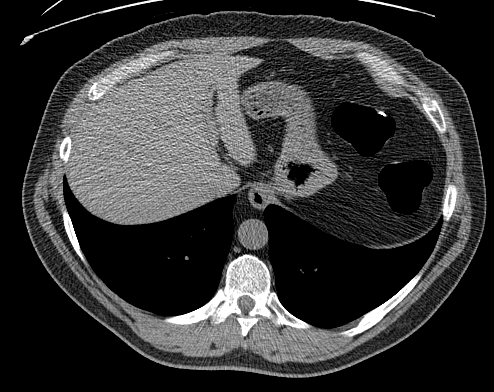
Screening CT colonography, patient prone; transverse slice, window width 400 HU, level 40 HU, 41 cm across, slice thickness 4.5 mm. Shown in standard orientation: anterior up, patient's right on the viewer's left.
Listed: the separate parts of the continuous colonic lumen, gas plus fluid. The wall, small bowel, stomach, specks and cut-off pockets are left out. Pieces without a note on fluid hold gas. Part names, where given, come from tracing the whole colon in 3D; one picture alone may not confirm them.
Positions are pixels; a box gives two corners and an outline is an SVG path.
Level: about 20 cm above the top of the iliac crests. The open lumen of the colon shows in 2 places.
Splenic flexure running into the transverse colon, on the patient's left, at outline M346 103L371 109L383 120L390 118L394 122L393 127L387 131L390 135L385 138L379 148L376 145L369 154L360 153L352 141L343 137L333 126L332 118L335 111Z: 3.0 cm wide. Descending colon near the splenic flexure, on the patient's left, at x1=379 y1=162 x2=431 y2=212: 3.1 cm wide.